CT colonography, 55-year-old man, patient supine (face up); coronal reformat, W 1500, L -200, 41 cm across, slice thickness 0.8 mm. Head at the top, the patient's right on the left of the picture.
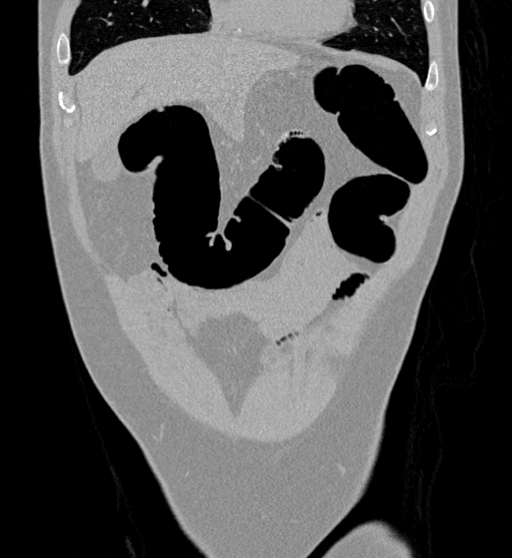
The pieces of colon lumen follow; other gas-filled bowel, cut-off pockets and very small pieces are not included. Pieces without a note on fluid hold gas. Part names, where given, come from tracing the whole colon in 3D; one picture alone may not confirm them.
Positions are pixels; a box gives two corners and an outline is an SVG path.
The open lumen of the colon shows in 4 places.
Colonic loop, on the patient's right, at outline M172 106L190 108L202 117L213 150L220 198L216 228L204 236L210 238L208 246L212 247L219 235L224 249L231 250L232 242L225 236V229L231 219L241 222L234 212L245 197L288 229L283 247L265 268L226 287L189 284L169 271L160 255L161 243L153 223L156 170L164 157L158 154L143 169L131 171L119 153L120 138L131 125L153 110L160 113Z: 5.2 cm wide. Colonic loop, on the patient's left, at outline M292 138L311 139L321 151L324 170L317 194L299 216H288L289 221L252 197L250 190L270 166L276 171L282 169L275 154L282 143Z: 3.7 cm wide. Colonic loop, on the patient's left, at outline M351 65L365 67L391 88L392 100L398 103L426 160V172L419 182H411L373 161L342 130L340 112L327 111L316 99L314 81L318 74L335 68L339 75Z: 4.7 cm wide. Colonic loop, on the patient's left, at x1=328 y1=175 x2=409 y2=262: 4.0 cm wide.